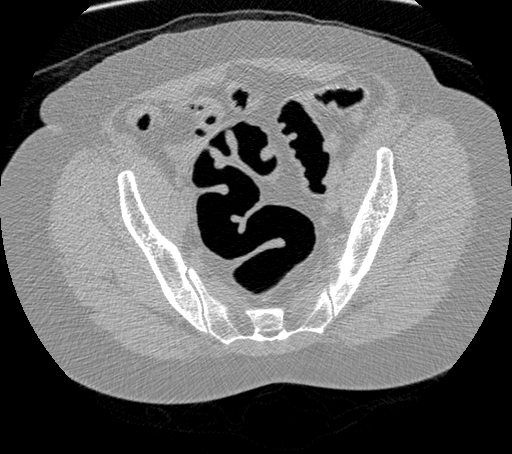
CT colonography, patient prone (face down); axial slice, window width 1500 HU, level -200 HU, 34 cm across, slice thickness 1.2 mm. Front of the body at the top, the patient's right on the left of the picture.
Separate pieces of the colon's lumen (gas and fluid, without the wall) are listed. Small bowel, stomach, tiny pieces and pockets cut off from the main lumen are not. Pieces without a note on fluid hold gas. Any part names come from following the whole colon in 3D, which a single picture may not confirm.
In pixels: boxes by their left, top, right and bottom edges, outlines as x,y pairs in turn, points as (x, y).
Height: about 7 cm below the top of the iliac crests. Colon lumen: 5 pieces.
1. Loop of colon, across the midline: outline (205,151,213,159,215,169,233,167,258,189,258,199,243,215,229,216,232,223,237,223,238,234,246,230,254,213,269,205,293,209,312,224,314,242,309,253,259,292,238,282,234,276,236,269,259,253,283,248,286,241,280,236,273,237,232,258,223,257,204,243,198,224,198,199,206,193,224,196,230,190,225,182,198,186,193,181,194,165); 2.3 cm wide.
2. Loop of colon, near the midline: (l=210, t=132, r=229, b=155); 0.7 cm wide.
3. Loop of colon, near the midline: outline (240,122,258,127,266,136,266,144,260,148,258,155,263,162,274,157,275,165,269,172,261,174,242,160,239,154,238,140,231,128); 1.7 cm wide.
4. Loop of colon, on the patient's left: outline (291,101,300,105,323,140,321,150,327,153,328,163,324,175,320,178,320,184,324,186,322,193,311,189,310,181,305,176,306,167,296,157,296,150,290,145,297,138,298,133,294,130,284,133,282,131,287,124,278,120,283,107); 1.8 cm wide.
5. Loop of colon, on the patient's left: outline (341,89,343,91,345,90,349,92,358,91,360,89,361,97,359,100,356,100,353,103,346,106,339,105,333,98,327,100,327,102,325,103,322,99,316,97,318,96,321,98,328,91,332,93); 1.0 cm wide.